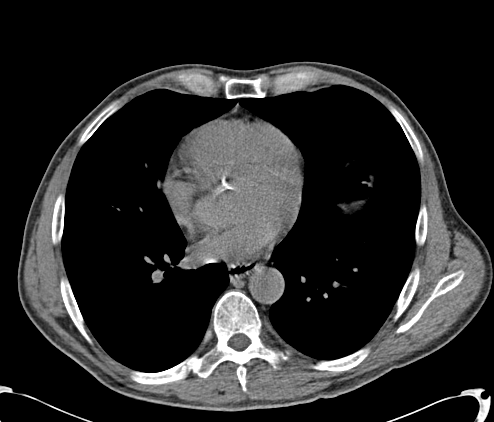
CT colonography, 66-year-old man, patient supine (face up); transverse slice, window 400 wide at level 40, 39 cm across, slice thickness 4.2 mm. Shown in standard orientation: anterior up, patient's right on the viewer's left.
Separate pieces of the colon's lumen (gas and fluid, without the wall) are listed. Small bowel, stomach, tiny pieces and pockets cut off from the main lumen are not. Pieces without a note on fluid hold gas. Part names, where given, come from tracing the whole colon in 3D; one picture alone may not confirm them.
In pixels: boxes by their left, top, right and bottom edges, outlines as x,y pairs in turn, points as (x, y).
Height: about 26 cm above the top of the iliac crests. Colon lumen: one piece.
1. Loop of colon, on the patient's left: (l=351, t=169, r=364, b=192); 0.7 cm wide.